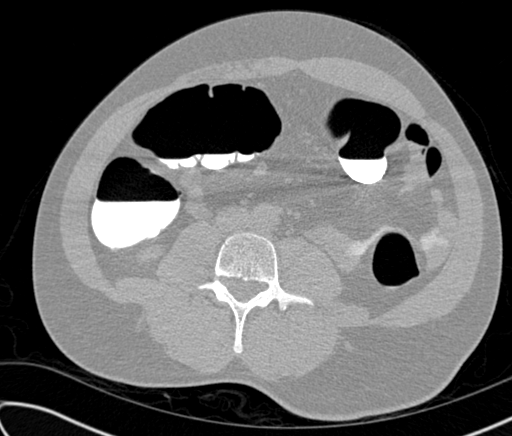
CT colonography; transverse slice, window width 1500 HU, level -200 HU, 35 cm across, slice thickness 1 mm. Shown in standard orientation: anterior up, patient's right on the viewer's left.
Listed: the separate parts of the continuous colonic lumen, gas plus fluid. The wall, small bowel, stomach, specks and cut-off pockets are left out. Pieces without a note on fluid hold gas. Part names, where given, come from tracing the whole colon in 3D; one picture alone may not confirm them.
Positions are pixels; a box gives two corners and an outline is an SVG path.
Position: supine, as the fluid layers on the posterior side.
Height: about 2 cm above the top of the iliac crests. Colon lumen: 4 pieces.
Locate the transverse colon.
On the patient's right, x1=133 y1=84 x2=280 y2=168, 4.9 cm wide, fluid fills about 10%, tagged bright, near 960 HU, up to 13 mm deep, fluid at x1=159 y1=150 x2=259 y2=168; on the patient's left, x1=329 y1=99 x2=399 y2=183, 3.1 cm wide, 25% of it is fluid, contrast-tagged, about 2080 HU, up to 19 mm deep, fluid at x1=339 y1=156 x2=384 y2=183.
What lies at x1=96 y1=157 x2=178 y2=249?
Ascending colon, 4.8 cm wide, about 60% fluid, tagged (950 HU), up to 36 mm deep, fluid at x1=96 y1=197 x2=178 y2=249.
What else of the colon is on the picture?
Descending colon, on the patient's left, x1=373 y1=234 x2=418 y2=284, 2.8 cm wide.